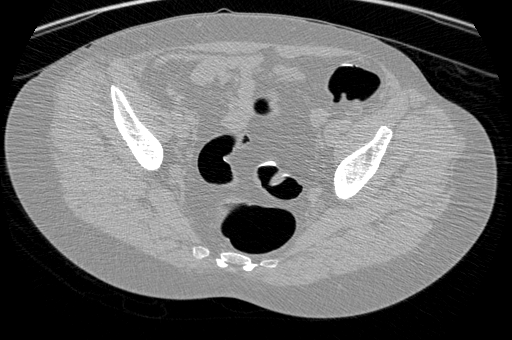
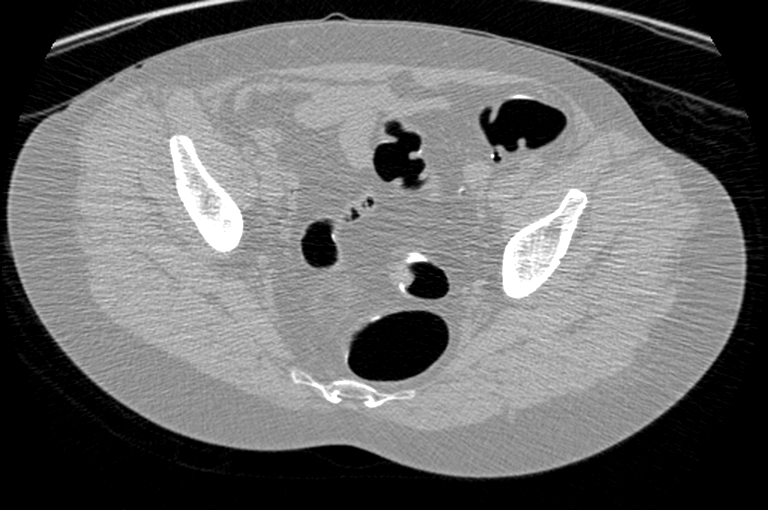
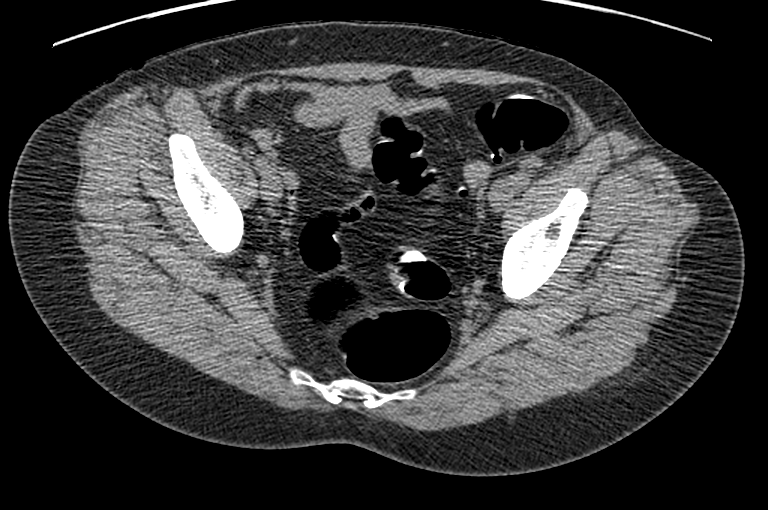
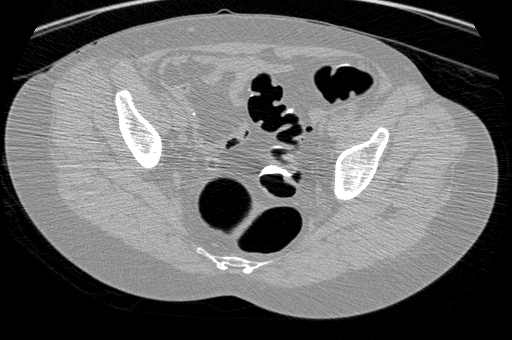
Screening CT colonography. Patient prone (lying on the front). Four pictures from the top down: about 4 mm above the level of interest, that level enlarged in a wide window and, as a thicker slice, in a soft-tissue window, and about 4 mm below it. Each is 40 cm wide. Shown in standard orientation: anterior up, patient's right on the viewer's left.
Height: about 10 cm below the top of the iliac crests.
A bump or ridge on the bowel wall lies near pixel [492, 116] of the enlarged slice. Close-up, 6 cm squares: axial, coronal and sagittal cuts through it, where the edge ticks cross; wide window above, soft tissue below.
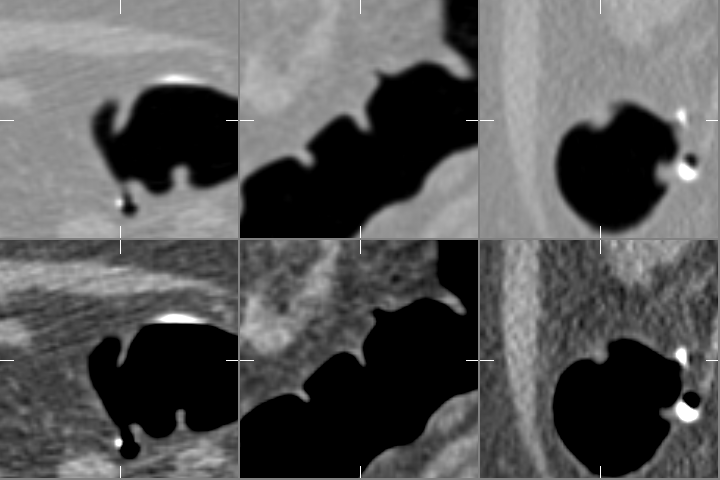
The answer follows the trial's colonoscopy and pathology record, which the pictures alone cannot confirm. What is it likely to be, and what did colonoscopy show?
Probably not a polyp: none was recorded in this colon on CT or at same-day colonoscopy.